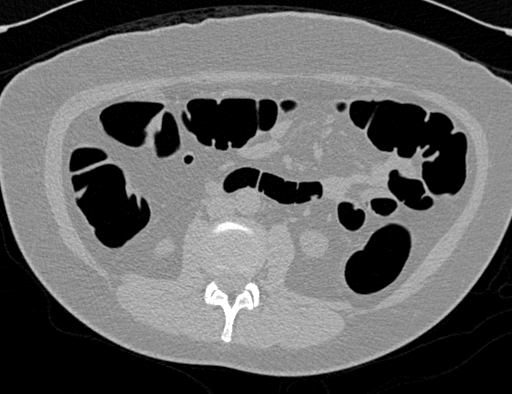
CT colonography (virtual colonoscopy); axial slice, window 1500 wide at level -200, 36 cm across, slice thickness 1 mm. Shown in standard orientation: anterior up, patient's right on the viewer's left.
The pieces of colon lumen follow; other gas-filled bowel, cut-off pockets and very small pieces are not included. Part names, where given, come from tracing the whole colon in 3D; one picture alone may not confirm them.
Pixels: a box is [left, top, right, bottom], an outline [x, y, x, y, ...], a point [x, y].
Patient prone: fluid settles along the front wall.
The slice lies about 7 cm above the iliac crests. Colon lumen: 7 pieces.
| Part | Side | Place | Width | Content |
| --- | --- | --- | --- | --- |
| cecum | on the patient's right | outline [85, 141, 91, 141, 96, 143, 98, 145, 97, 149, 105, 154, 105, 158, 90, 163, 81, 168, 71, 170, 70, 162, 72, 154, 77, 149, 76, 146] | 1.6 cm | fluid fills about 20%, untagged (0 HU), up to 6 mm deep, fluid at [76, 141, 98, 148] |
| cecum near the ascending colon | on the patient's right | outline [103, 165, 116, 166, 124, 179, 127, 199, 134, 195, 140, 210, 142, 198, 149, 210, 147, 222, 115, 247, 104, 244, 98, 238, 96, 228, 77, 203, 88, 185, 75, 190, 72, 181, 73, 176] | 3.2 cm | gas only |
| transverse colon | on the patient's right | outline [126, 102, 162, 105, 143, 128, 144, 136, 139, 145, 126, 144, 109, 134, 100, 118, 106, 108] | 2.7 cm | filled with gas |
| transverse colon | on the patient's right | [155, 113, 179, 156] | 1.6 cm | filled with gas |
| transverse colon | near the midline | [183, 91, 276, 149] | 3.0 cm | fluid fills about 5%, untagged (-10 HU), up to 6 mm deep, fluid at [224, 91, 251, 98] |
| descending colon | on the patient's left | [345, 224, 409, 293] | 3.0 cm | gas only |
| transverse colon | on the patient's left | outline [365, 97, 418, 106, 425, 112, 425, 123, 431, 113, 448, 118, 452, 125, 449, 133, 462, 133, 465, 138, 465, 176, 459, 189, 454, 193, 430, 190, 422, 166, 424, 162, 433, 162, 440, 151, 436, 149, 423, 156, 430, 147, 428, 143, 417, 145, 409, 157, 399, 155, 396, 146, 391, 150, 378, 148, 368, 136, 374, 114, 362, 128, 350, 115, 351, 104, 364, 101] | 3.1 cm | a trace of fluid |